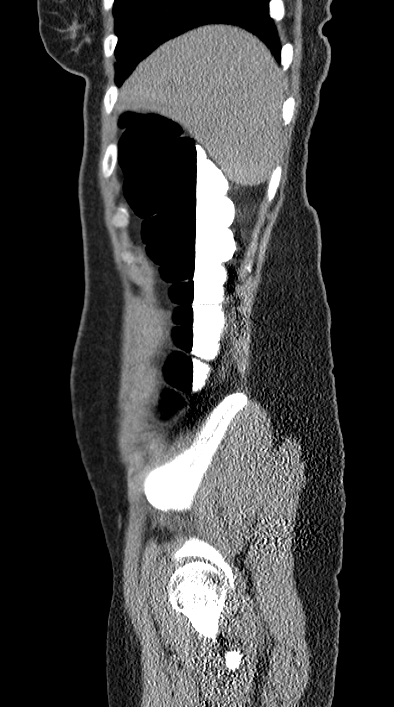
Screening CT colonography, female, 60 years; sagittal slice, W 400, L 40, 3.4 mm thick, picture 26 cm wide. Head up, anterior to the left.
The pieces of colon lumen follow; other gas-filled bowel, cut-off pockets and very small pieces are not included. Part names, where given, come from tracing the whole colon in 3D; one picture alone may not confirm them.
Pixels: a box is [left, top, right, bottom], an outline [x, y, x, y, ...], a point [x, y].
Patient supine: fluid settles along the posterior wall.
The plane lies 10 cm right of the midline. Colon lumen: 3 pieces.
1. Ascending colon near the right colic (hepatic) flexure: [120, 115, 234, 303]; 5.0 cm wide; 35% of it is fluid, tagged (1090 HU), up to 30 mm deep, fluid at [190, 144, 234, 303].
2. Ascending colon: [168, 356, 204, 389]; 2.1 cm wide; fluid fills about 30%, contrast-tagged, about 980 HU, up to 9 mm deep, fluid at [191, 358, 204, 388].
3. Ascending colon: [177, 306, 221, 351]; 2.1 cm wide; about 70% fluid, tagged bright, near 1070 HU, up to 22 mm deep, fluid at [190, 306, 221, 351].